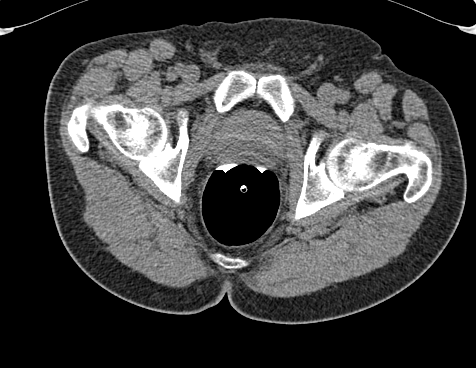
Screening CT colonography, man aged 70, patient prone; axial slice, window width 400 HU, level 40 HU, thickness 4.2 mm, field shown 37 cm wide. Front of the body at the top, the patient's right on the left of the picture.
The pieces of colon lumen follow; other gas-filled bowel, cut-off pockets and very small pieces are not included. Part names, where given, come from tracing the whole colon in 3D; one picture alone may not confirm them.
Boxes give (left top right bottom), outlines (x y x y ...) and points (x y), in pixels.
Level: about 15 cm below the iliac crests. Colon lumen: one piece.
Rectum, near the midline, at (203 165 278 243): 5.7 cm wide, a little fluid, contrast-tagged, about 930 HU, up to 5 mm deep, fluid at (217 165 233 171).